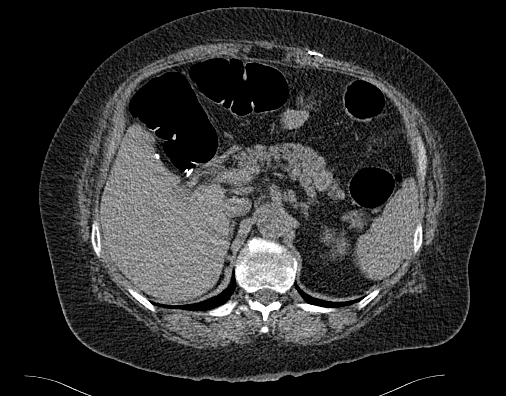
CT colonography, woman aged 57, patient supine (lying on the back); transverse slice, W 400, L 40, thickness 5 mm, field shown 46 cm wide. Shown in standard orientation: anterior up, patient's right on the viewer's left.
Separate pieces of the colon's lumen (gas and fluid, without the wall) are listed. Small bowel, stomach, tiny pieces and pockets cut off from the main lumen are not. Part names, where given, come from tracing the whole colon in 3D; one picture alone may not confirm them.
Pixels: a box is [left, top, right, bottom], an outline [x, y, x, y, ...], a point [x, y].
Level: about 14 cm above the iliac crests. Colon lumen: 4 pieces.
| Part | Side | Place | Width | Content |
| --- | --- | --- | --- | --- |
| transverse colon | on the patient's right | outline [168, 73, 184, 78, 216, 137, 214, 152, 206, 160, 196, 161, 181, 154, 190, 164, 188, 166, 180, 165, 167, 151, 168, 142, 175, 142, 177, 133, 166, 138, 159, 136, 160, 125, 149, 127, 139, 117, 140, 112, 135, 114, 131, 109, 132, 100, 140, 90] | 4.6 cm | gas-filled; some tagged residue lies along the wall |
| transverse colon | near the midline | [198, 59, 286, 114] | 3.3 cm | gas-filled, no fluid |
| transverse colon near the splenic flexure | on the patient's left | [346, 82, 382, 116] | 3.0 cm | gas-filled, no fluid |
| descending colon near the splenic flexure | on the patient's left | [351, 169, 392, 206] | 3.2 cm | no fluid |